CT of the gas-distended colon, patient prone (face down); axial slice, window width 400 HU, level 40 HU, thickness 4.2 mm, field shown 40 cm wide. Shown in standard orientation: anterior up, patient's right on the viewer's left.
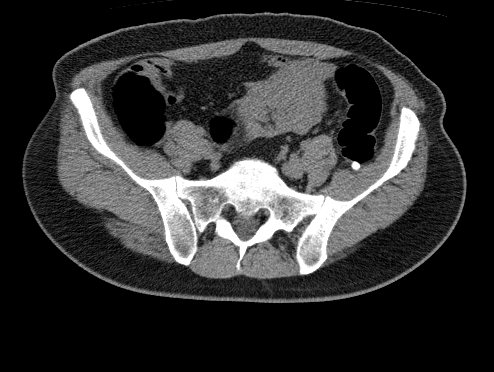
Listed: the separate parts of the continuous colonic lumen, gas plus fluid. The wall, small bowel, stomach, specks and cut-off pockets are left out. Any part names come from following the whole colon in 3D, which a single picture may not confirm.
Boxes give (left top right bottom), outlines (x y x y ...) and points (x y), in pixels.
Level: about 5 cm below the top of the iliac crests. The open lumen of the colon shows in 2 places.
1. Cecum, on the patient's right: (116 77 162 141); 3.4 cm wide; no fluid.
2. Sigmoid colon near the descending colon, on the patient's left: (339 66 379 160); 2.2 cm wide; gas only.